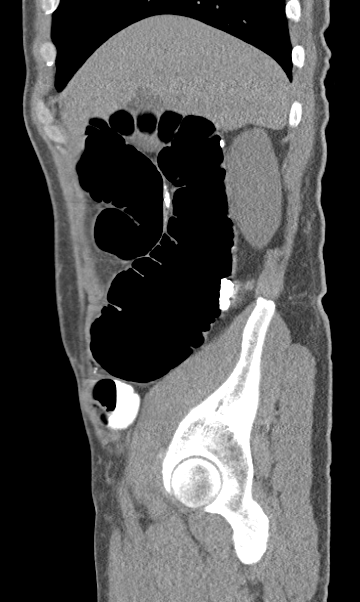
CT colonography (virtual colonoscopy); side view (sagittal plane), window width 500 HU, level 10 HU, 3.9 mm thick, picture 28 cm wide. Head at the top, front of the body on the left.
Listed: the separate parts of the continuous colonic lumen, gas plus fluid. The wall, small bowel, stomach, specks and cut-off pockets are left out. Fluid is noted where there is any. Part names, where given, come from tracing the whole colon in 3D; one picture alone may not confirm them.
Pixels: a box is [left, top, right, bottom], an outline [x, y, x, y, ...], a point [x, y].
The fluid lies against the posterior wall of the bowel, so the patient is supine (lying on the back).
The plane lies 9 cm right of the midline. Colon lumen: 4 pieces.
| Part | Place | Width | Content |
| --- | --- | --- | --- |
| transverse colon | outline [109, 130, 123, 139, 123, 146, 133, 147, 150, 162, 166, 184, 170, 200, 165, 209, 167, 217, 161, 219, 158, 239, 144, 254, 129, 258, 98, 244, 97, 219, 107, 209, 122, 213, 135, 227, 142, 223, 125, 210, 127, 205, 117, 206, 112, 199, 105, 201, 104, 196, 95, 199, 91, 189, 83, 186, 79, 173, 87, 138] | 4.3 cm | a little fluid, near 160 HU, up to 7 mm deep, fluid at [162, 182, 170, 217] |
| stretch from the ascending colon to the cecum | outline [187, 117, 216, 126, 205, 140, 223, 139, 214, 170, 224, 172, 229, 256, 239, 262, 214, 279, 231, 282, 228, 304, 199, 332, 201, 343, 188, 344, 190, 352, 158, 377, 126, 379, 94, 356, 92, 328, 105, 307, 123, 311, 108, 299, 118, 274, 131, 269, 145, 277, 133, 266, 143, 258, 161, 266, 151, 252, 163, 247, 164, 234, 179, 244, 168, 226, 179, 217, 176, 192, 189, 185, 176, 184, 180, 175, 169, 179, 158, 158] | 6.3 cm | under 5% fluid, tagged (3000 HU), up to 12 mm deep, fluid at [218, 140, 224, 147], [231, 256, 239, 263] and [217, 278, 232, 310] |
| transverse colon near the hepatic flexure | [110, 113, 131, 132] | 1.3 cm | gas |
| hepatic flexure | [159, 114, 179, 138] | 1.2 cm | gas |